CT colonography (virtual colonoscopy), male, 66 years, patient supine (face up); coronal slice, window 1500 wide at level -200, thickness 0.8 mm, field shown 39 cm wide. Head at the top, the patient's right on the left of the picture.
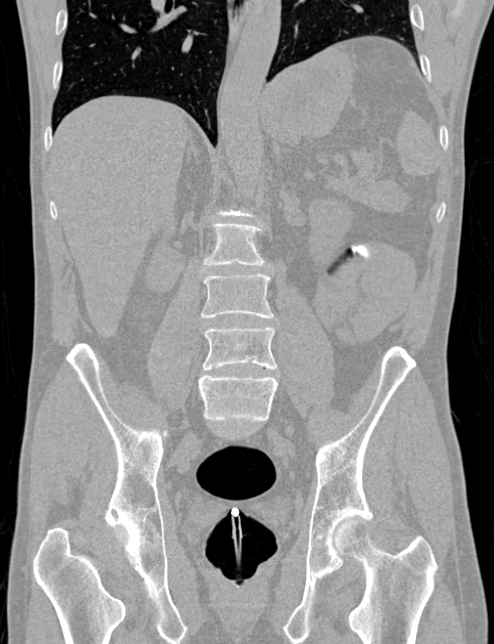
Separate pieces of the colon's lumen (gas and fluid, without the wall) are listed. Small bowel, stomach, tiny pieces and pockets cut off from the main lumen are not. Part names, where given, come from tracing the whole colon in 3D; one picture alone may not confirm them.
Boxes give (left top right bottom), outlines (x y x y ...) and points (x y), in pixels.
The open lumen of the colon shows in 3 places.
1. Loop of colon, near the midline: (197 446 275 499); 4.2 cm wide; gas-filled, no fluid.
2. Rectum, near the midline: outline (230 511 229 535 237 570 241 569 242 539 247 534 242 530 240 511 247 518 264 526 274 536 275 551 259 562 248 577 241 577 239 573 235 578 226 576 206 555 207 542 214 528); 2.5 cm wide; gas-filled; some tagged residue lies along the wall.
3. Loop of colon, on the patient's left: (351 245 368 255); 0.7 cm wide; filled with fluid, tagged (770 HU).